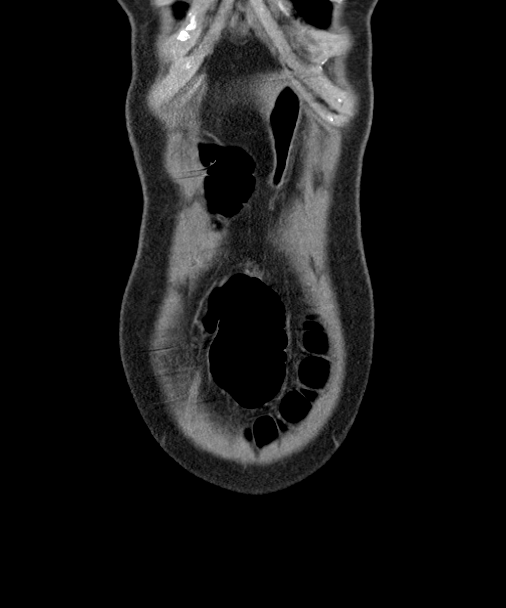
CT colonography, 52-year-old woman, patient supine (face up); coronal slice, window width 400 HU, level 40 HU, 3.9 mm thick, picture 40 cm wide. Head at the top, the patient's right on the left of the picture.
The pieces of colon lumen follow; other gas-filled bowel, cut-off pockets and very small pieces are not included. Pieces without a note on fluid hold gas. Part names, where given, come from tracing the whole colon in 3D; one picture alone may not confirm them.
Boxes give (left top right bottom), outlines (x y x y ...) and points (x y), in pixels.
Colon lumen: 6 pieces.
1. Transverse colon running into the right colic (hepatic) flexure, on the patient's right: (206 147 251 211); 3.1 cm wide.
2. Cecum, near the midline: (208 276 285 405); 5.5 cm wide.
3. Transverse colon, near the midline: (255 419 274 439); 1.4 cm wide.
4. Transverse colon, on the patient's left: (283 394 305 417); 1.6 cm wide.
5. Transverse colon, on the patient's left: (301 359 324 383); 1.7 cm wide.
6. Transverse colon, on the patient's left: (308 333 321 348); 1.0 cm wide.